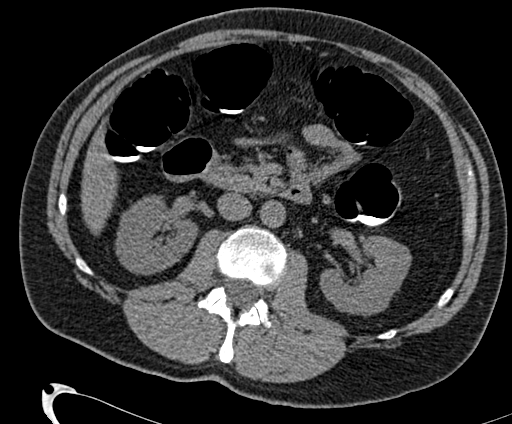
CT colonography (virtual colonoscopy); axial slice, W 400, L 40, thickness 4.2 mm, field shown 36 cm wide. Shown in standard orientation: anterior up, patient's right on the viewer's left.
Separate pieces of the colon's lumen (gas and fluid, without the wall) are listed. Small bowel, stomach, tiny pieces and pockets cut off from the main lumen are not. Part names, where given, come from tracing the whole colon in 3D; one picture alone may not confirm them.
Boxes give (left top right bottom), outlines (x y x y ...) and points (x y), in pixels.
Position: supine (face up), as the fluid layers on the back side.
Level: about 8 cm above the top of the iliac crests. Colon lumen: 5 pieces.
Ascending colon, on the patient's right, at outline (110 134 113 134 132 148 135 152 136 158 129 161 123 161 112 157 113 153 110 150 107 141): 1.2 cm wide, about 25% fluid, contrast-tagged, about 950 HU, up to 6 mm deep, fluid at (112 154 136 161). Ascending colon near the right colic (hepatic) flexure, on the patient's right, at (111 71 187 145): 3.4 cm wide, gas-filled; some tagged residue lies along the wall. Transverse colon near the right colic (hepatic) flexure, near the midline, at (201 45 268 113): 3.8 cm wide, a little fluid, tagged (920 HU), up to 5 mm deep, fluid at (222 107 240 113). Transverse colon, on the patient's left, at (319 68 411 143): 3.5 cm wide, filled with gas. Descending colon, on the patient's left, at outline (376 164 388 172 387 183 396 192 396 202 386 219 377 224 366 224 359 219 349 220 337 208 338 193 345 184 350 190 355 215 367 214 367 208 351 187 351 180 363 168): 2.4 cm wide, fluid fills about 10%, tagged (1110 HU), fluid at (348 212 386 225).